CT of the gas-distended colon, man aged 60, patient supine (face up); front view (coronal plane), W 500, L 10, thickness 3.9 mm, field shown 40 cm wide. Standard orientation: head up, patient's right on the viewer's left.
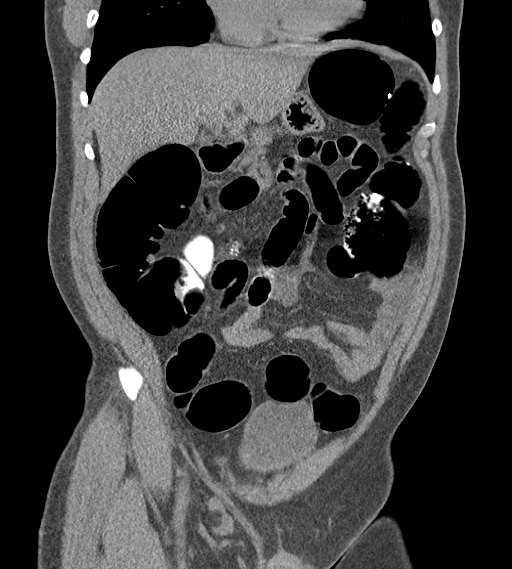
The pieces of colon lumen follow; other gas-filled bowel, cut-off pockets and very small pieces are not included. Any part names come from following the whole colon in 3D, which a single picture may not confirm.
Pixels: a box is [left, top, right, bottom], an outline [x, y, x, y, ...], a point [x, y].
Colon lumen: 10 pieces.
| Part | Side | Place | Width | Content |
| --- | --- | --- | --- | --- |
| colonic loop | on the patient's right | outline [173, 145, 187, 148, 197, 162, 196, 192, 189, 204, 178, 204, 186, 211, 182, 219, 172, 226, 156, 223, 162, 232, 147, 241, 157, 249, 129, 262, 145, 264, 128, 273, 128, 278, 136, 275, 126, 288, 168, 258, 179, 305, 186, 284, 181, 261, 200, 237, 211, 243, 210, 267, 198, 275, 202, 292, 194, 310, 180, 323, 167, 319, 169, 329, 154, 334, 109, 287, 103, 271, 127, 263, 101, 264, 98, 222, 123, 178, 142, 189, 130, 170] | 4.4 cm | about 10% fluid, tagged bright, near 600 HU, fluid at [180, 237, 211, 314] |
| colonic loop | on the patient's right | outline [201, 336, 207, 338, 212, 344, 210, 354, 205, 364, 200, 368, 200, 376, 195, 384, 189, 389, 176, 391, 168, 383, 168, 365, 174, 357, 178, 357, 183, 353, 180, 350, 183, 343] | 2.5 cm | gas only |
| colonic loop | on the patient's right | [176, 395, 188, 405] | 0.7 cm | filled with gas |
| colonic loop | on the patient's right | [190, 383, 249, 430] | 3.5 cm | gas only |
| colonic loop | on the patient's left | [267, 356, 307, 399] | 2.4 cm | gas-filled, no fluid |
| colonic loop | on the patient's left | [309, 50, 393, 122] | 5.2 cm | no fluid |
| colonic loop | on the patient's left | [314, 393, 358, 429] | 2.4 cm | filled with gas |
| colonic loop | on the patient's left | outline [363, 194, 382, 196, 381, 203, 401, 220, 407, 245, 398, 268, 392, 272, 367, 267, 358, 275, 341, 276, 332, 269, 329, 256, 335, 249, 353, 251, 349, 247, 347, 235, 350, 234, 346, 226, 354, 210, 363, 205] | 4.3 cm | both gas and fluid |
| colonic loop | on the patient's left | outline [389, 163, 400, 166, 404, 165, 414, 173, 418, 182, 416, 195, 408, 205, 403, 205, 393, 195, 372, 188, 374, 176, 386, 170, 386, 164] | 2.4 cm | filled with gas |
| colonic loop | on the patient's left | outline [406, 88, 411, 88, 417, 93, 423, 103, 415, 121, 400, 133, 404, 137, 393, 144, 387, 140, 390, 132, 384, 128, 385, 123, 383, 120, 387, 116, 386, 111, 389, 103] | 2.4 cm | gas-filled, no fluid |